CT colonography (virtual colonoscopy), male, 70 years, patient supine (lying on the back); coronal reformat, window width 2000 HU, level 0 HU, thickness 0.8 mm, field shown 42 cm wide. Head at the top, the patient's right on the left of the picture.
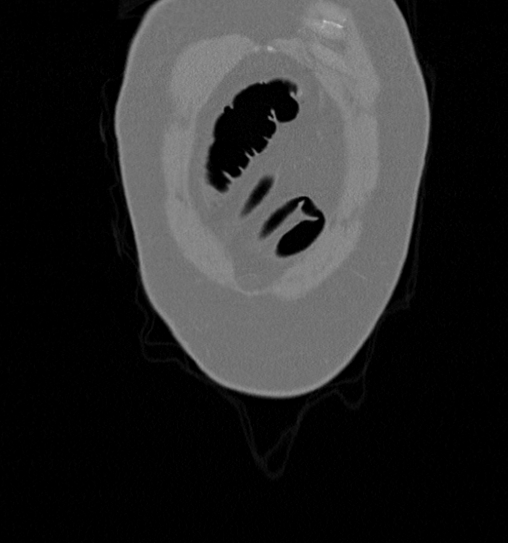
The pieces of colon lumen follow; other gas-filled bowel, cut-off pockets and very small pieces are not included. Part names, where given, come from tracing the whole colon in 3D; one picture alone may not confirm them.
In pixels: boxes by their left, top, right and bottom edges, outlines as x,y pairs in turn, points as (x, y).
One piece of colon lumen.
1. Transverse colon, near the midline: outline (273,81,290,86,288,95,297,104,294,117,280,121,271,107,272,117,266,116,274,123,273,133,269,137,262,136,266,143,260,151,253,147,250,148,252,155,244,151,248,160,244,167,237,167,239,174,222,170,228,181,224,188,217,188,210,180,208,163,218,119,225,107,234,108,234,99,244,90); 3.6 cm wide; gas only.